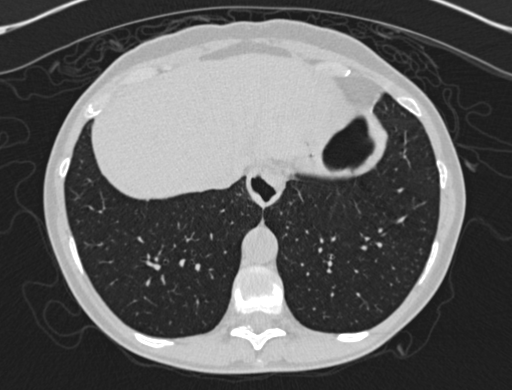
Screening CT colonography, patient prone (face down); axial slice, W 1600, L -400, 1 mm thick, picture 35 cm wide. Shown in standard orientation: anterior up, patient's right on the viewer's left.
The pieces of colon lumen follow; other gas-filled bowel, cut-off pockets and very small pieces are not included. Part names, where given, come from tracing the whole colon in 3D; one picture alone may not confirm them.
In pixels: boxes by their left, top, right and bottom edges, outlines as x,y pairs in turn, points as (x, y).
The slice lies about 19 cm above the iliac crests. The open lumen of the colon shows in one place.
1. Splenic flexure, on the patient's left: (l=323, t=119, r=372, b=168); 2.5 cm wide; filled with gas.